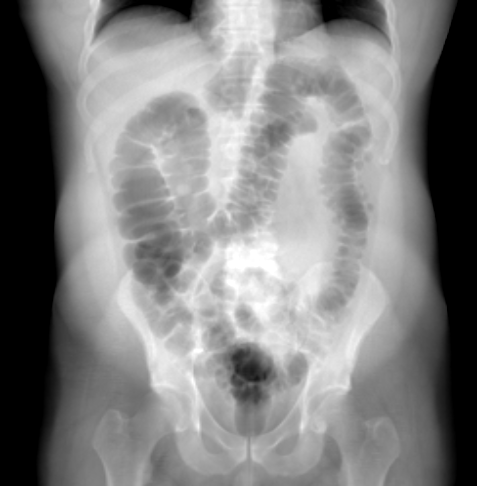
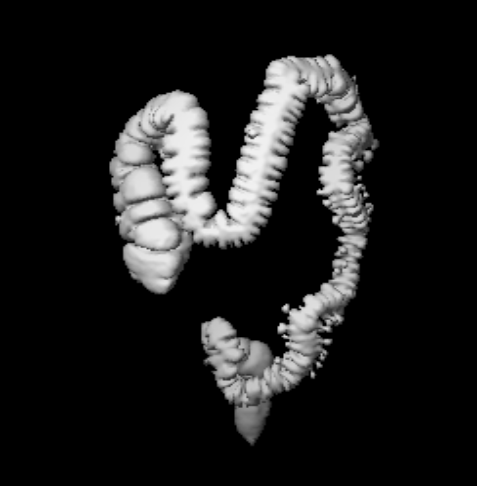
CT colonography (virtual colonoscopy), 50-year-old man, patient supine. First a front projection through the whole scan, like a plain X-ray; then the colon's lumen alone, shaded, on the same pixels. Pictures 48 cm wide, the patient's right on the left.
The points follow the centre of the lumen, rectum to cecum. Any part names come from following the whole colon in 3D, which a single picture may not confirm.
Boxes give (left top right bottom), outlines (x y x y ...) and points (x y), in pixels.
Rectum: (249 439), (255 407), (254 373), (257 369).
Rectosigmoid region: (257 369), (250 365), (245 361).
Sigmoid colon: (245 361), (213 339), (223 337), (224 372), (247 395), (282 380), (305 358), (302 324), (307 316).
Junction of the sigmoid and descending colon: (307 316), (334 302), (346 276), (352 257).
Descending colon: (352 257), (354 221), (343 198), (338 164), (352 142), (358 124), (339 97).
Splenic flexure: (339 97), (321 78), (289 75).
Transverse colon: (289 75), (284 98), (268 135), (258 174), (249 212), (218 232), (194 207), (185 170), (188 132).
Right colic (hepatic) flexure: (188 132), (170 111), (147 131).
Ascending colon: (147 131), (132 166), (141 183).
Upper cecum or lowest ascending colon: (141 183), (153 217).
Cecum: (153 217), (163 250), (158 259).
The colon measures 144 cm along its middle. It holds 1,360 mL of gas and 40 mL of fluid. The lumen is widest in the cecum (4.4 cm). Above the top of the iliac crests, the splenic flexure rises 18 cm and the hepatic flexure 14 cm.